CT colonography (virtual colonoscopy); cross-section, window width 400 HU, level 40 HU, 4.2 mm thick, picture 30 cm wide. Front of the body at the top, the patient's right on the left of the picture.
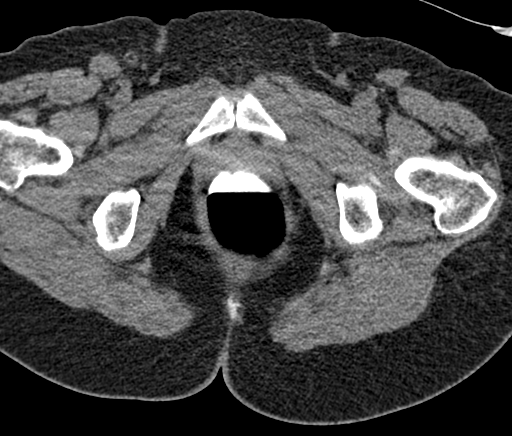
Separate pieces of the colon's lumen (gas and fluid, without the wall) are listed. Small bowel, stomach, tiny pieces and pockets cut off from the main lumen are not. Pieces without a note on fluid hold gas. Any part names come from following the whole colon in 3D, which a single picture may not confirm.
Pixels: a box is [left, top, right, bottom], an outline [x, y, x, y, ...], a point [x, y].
Patient prone (lying on the front): fluid settles along the front wall.
Level: about 16 cm below the iliac crests. The open lumen of the colon shows in one place.
Rectum, near the midline, at [209, 172, 279, 245]: 3.1 cm wide, fluid fills about 25%, contrast-tagged, about 760 HU, up to 14 mm deep, fluid at [212, 172, 271, 195].